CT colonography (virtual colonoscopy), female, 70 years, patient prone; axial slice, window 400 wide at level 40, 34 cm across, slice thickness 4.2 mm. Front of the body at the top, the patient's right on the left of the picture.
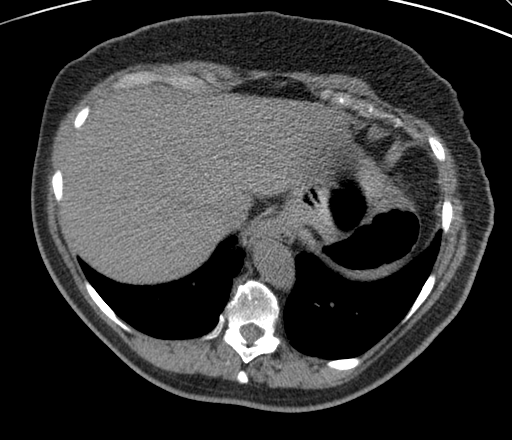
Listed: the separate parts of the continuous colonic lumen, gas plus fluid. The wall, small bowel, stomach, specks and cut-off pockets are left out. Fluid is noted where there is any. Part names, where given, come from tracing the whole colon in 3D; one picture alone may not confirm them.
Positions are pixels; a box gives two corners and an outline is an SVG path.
The slice lies about 17 cm above the iliac crests. Colon lumen: one piece.
1. Descending colon near the splenic flexure, on the patient's left: x1=341 y1=204 x2=359 y2=215; 0.8 cm wide.